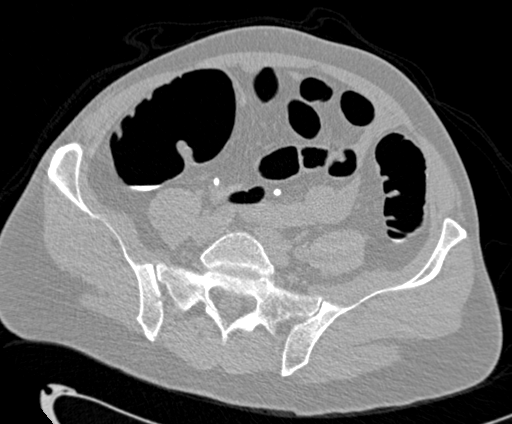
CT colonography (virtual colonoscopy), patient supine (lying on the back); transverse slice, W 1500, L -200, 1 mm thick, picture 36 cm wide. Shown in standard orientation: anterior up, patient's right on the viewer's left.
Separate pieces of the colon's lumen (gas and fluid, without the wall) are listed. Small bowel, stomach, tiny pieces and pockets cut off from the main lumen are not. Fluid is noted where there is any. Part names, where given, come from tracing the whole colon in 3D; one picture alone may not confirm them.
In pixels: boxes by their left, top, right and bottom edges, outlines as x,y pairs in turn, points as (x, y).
Height: about 5 cm below the top of the iliac crests. 2 separate pieces of colon lumen.
1. Cecum near the ascending colon, on the patient's right: outline (209,69,226,75,234,96,233,124,222,147,211,158,196,161,193,149,185,140,178,139,174,145,183,162,181,171,152,189,129,187,115,165,112,135,118,141,122,137,122,121,127,116,132,118,136,107,145,99,149,101,156,89,186,73); 4.9 cm wide; under 5% fluid, tagged bright, near 860 HU, up to 4 mm deep, fluid at (l=129, t=184, r=158, b=189).
2. Sigmoid-descending junction, on the patient's left: (l=376, t=133, r=425, b=232); 2.8 cm wide.